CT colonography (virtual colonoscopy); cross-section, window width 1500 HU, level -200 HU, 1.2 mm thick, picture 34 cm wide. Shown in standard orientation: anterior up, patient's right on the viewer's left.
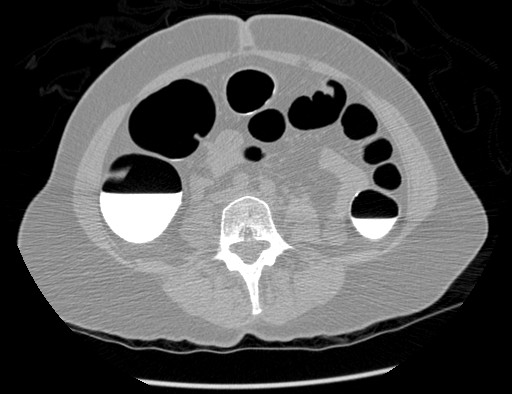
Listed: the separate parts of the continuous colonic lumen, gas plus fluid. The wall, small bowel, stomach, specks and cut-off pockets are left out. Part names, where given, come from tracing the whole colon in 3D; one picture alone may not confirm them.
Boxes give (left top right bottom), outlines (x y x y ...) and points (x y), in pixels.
Position: supine (face up), as the fluid layers on the posterior side.
Height: about 3 cm above the iliac crests. The open lumen of the colon shows in 4 places.
Ascending colon, on the patient's right, at (102 155 181 242): 4.4 cm wide, 60% of it is fluid, contrast-tagged, about 1060 HU, up to 36 mm deep, fluid at (102 190 181 242). Transverse colon, on the patient's right, at (129 80 214 157): 4.1 cm wide, no fluid. Transverse colon, near the midline, at (227 70 273 112): 2.7 cm wide, gas, with bright residue at its wall. Descending colon, on the patient's left, at (352 190 397 238): 2.9 cm wide, about 45% fluid, tagged bright, near 1140 HU, up to 16 mm deep, fluid at (352 215 396 238).
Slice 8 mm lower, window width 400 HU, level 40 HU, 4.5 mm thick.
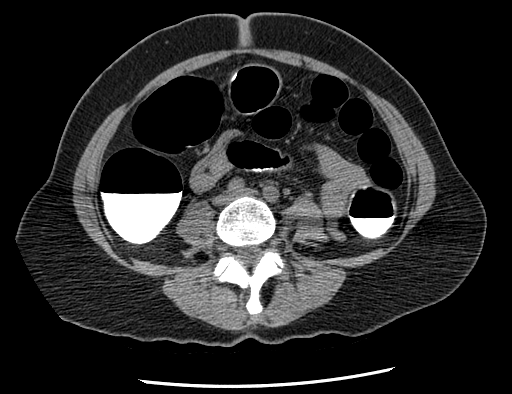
The open lumen of the colon shows in 4 places.
Ascending colon, on the patient's right, at (101 150 181 242): 4.9 cm wide, about 50% fluid, contrast-tagged, about 1050 HU, up to 36 mm deep, fluid at (102 190 181 242). Transverse colon, on the patient's right, at (135 77 220 151): 4.4 cm wide, no fluid. Transverse colon, near the midline, at (233 68 277 111): 2.6 cm wide, no fluid. Descending colon, on the patient's left, at (351 193 392 236): 2.6 cm wide, about 45% fluid, tagged bright, near 1090 HU, up to 15 mm deep, fluid at (351 215 392 236).
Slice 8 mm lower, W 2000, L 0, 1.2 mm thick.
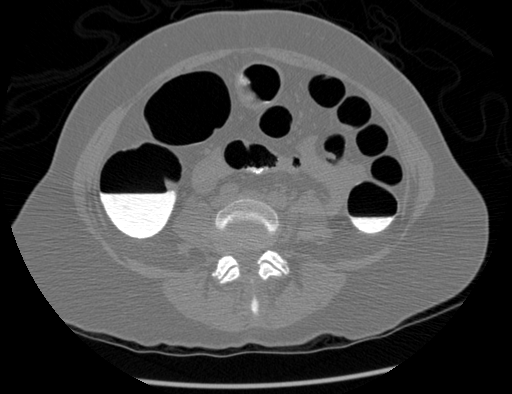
4 separate pieces of colon lumen.
Ascending colon, on the patient's right, at (100 143 180 238): 4.3 cm wide, 45% of it is fluid, tagged (1050 HU), up to 33 mm deep, fluid at (101 190 168 238). Transverse colon, on the patient's right, at (144 72 230 144): 4.5 cm wide, gas only. Transverse colon, near the midline, at (245 65 279 99): 1.9 cm wide, filled with gas. Descending colon, on the patient's left, at (348 182 396 233): 3.0 cm wide, 30% of it is fluid, tagged (1040 HU), up to 13 mm deep, fluid at (350 214 393 233).